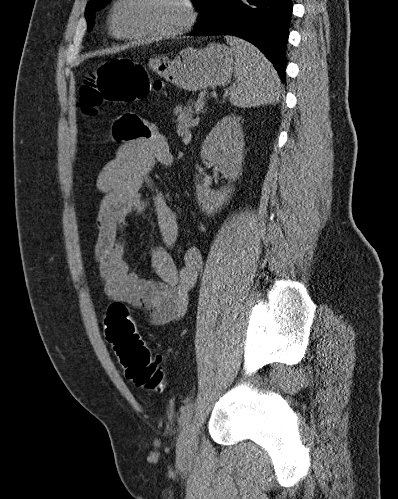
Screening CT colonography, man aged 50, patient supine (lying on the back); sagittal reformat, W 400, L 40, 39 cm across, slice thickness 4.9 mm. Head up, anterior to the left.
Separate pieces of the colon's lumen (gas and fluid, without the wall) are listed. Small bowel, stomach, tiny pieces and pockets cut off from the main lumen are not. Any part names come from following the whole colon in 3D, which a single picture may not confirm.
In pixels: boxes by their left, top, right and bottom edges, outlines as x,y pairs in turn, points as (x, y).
The plane lies 6 cm left of the midline. Colon lumen: 4 pieces.
| Part | Place | Width | Content |
| --- | --- | --- | --- |
| transverse colon near the left colic (splenic) flexure | (l=80, t=86, r=100, b=105) | 1.4 cm | gas-filled, no fluid |
| left colic (splenic) flexure | (l=98, t=60, r=148, b=100) | 3.1 cm | no fluid |
| sigmoid colon near the descending colon | outline (114,304,123,306,125,312,122,315,133,329,129,335,137,335,136,339,142,342,141,346,148,353,148,360,142,369,147,370,151,365,155,366,142,383,137,382,133,376,126,376,126,370,130,366,121,362,121,357,114,348,115,342,107,339,108,324,106,319,111,314,109,309) | 2.3 cm | gas only |
| sigmoid colon | (l=149, t=371, r=161, b=386) | 0.7 cm | no fluid |